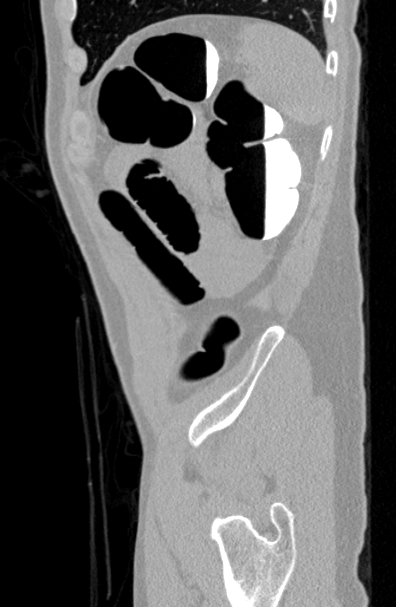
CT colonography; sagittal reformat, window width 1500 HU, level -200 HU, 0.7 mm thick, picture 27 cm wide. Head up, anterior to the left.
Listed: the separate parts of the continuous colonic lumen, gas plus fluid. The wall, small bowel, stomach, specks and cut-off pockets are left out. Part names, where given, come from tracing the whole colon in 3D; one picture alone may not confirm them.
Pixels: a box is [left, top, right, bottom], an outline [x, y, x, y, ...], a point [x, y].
Patient supine (face up): fluid settles along the posterior wall.
The plane lies 10 cm left of the midline. Colon lumen: 4 pieces.
1. Transverse colon near the left colic (splenic) flexure: [98, 66, 191, 147]; 4.0 cm wide; filled with gas.
2. Left colic (splenic) flexure: [134, 33, 218, 101]; 4.0 cm wide; 15% of it is fluid, tagged bright, near 1500 HU, up to 10 mm deep, fluid at [204, 41, 218, 96].
3. Junction of the sigmoid and descending colon: outline [220, 318, 231, 319, 238, 328, 237, 336, 225, 341, 222, 345, 222, 364, 209, 375, 187, 378, 184, 375, 183, 368, 193, 355, 206, 351, 203, 342, 211, 333, 215, 322]; 1.7 cm wide; gas-filled, no fluid.
4. Descending colon: outline [235, 80, 257, 102, 277, 112, 283, 123, 279, 134, 241, 145, 247, 149, 264, 143, 288, 143, 300, 167, 294, 212, 285, 226, 268, 239, 243, 232, 226, 193, 226, 174, 233, 168, 218, 166, 207, 150, 209, 126, 215, 120, 228, 124, 214, 110, 216, 99, 223, 87]; 4.6 cm wide; about 35% fluid, tagged bright, near 1080 HU, up to 26 mm deep, fluid at [262, 105, 283, 140] and [262, 143, 300, 239].